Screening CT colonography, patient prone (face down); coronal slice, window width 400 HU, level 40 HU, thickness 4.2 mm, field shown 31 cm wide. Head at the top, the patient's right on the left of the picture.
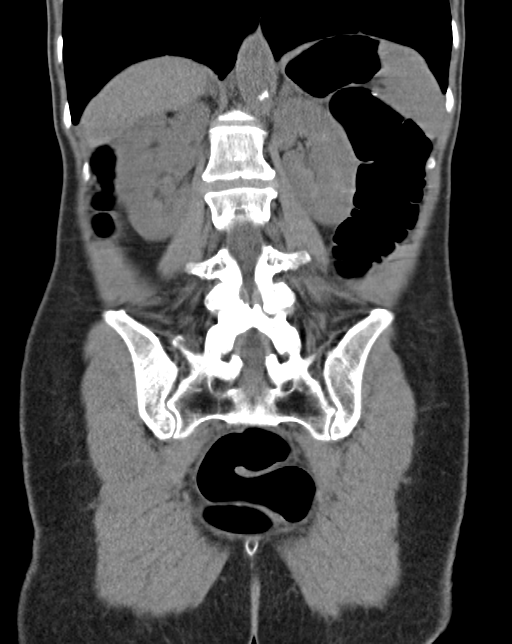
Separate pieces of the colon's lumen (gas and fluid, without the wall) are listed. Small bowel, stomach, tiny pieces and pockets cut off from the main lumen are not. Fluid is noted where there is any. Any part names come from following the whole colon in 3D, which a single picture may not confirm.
In pixels: boxes by their left, top, right and bottom edges, outlines as x,y pairs in turn, points as (x, y).
4 separate pieces of colon lumen.
Hepatic flexure, on the patient's right, at (l=97, t=156, r=109, b=170): 0.7 cm wide. Sigmoid colon near the rectum, across the midline, at outline (248,432,269,433,278,438,285,456,262,467,237,462,232,474,241,480,257,480,284,468,298,468,312,485,300,518,286,518,276,506,245,494,210,497,201,491,198,475,214,445,221,438): 2.5 cm wide. Rectum, near the midline, at (l=207, t=509, r=266, b=531): 1.3 cm wide. Descending colon near the left colic (splenic) flexure, on the patient's left, at outline (347,89,366,92,397,115,400,125,410,120,429,144,422,164,420,196,418,200,407,201,416,207,411,225,402,227,401,237,393,238,387,250,350,272,340,267,340,263,352,259,337,257,336,248,342,244,336,236,343,222,355,218,353,211,365,211,355,203,359,167,374,166,377,159,359,158,346,125,332,111,335,95): 3.1 cm wide.